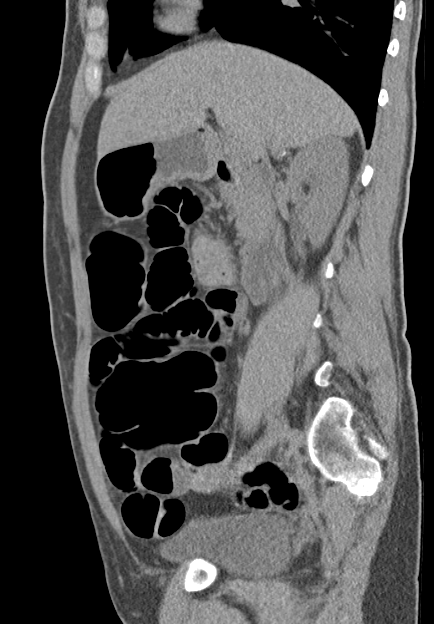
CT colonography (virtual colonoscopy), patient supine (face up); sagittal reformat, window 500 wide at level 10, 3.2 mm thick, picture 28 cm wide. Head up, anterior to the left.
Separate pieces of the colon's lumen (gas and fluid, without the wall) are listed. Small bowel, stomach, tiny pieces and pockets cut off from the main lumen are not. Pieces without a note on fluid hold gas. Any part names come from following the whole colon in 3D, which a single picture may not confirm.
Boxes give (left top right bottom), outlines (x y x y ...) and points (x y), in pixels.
The plane lies 4 cm right of the midline. The open lumen of the colon shows in 3 places.
1. Colon: (87 233 143 329); 3.2 cm wide.
2. Colon: (97 351 215 445); 4.1 cm wide.
3. Colon: outline (142 340 151 341 152 343 163 347 167 351 162 354 156 354 151 356 138 356 137 358 136 356 130 356 129 350 132 345 141 344); 1.0 cm wide.